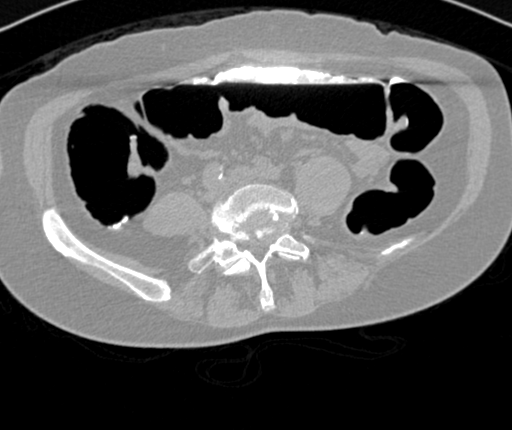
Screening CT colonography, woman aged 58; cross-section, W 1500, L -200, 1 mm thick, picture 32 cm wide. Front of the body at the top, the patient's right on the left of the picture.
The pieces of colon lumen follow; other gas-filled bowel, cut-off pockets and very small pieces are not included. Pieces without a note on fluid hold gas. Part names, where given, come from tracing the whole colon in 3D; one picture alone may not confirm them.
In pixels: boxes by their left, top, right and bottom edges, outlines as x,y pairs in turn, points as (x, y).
The fluid lies against the front wall of the bowel, so the patient is prone.
Level: about 1 cm below the top of the iliac crests. 4 separate pieces of colon lumen.
1. Ascending colon, on the patient's right: outline (90,106,116,110,139,132,140,127,159,142,166,152,159,168,148,162,144,165,138,152,138,136,128,135,127,178,149,177,154,191,142,210,130,216,123,214,109,224,92,215,71,174,71,126,86,115,83,110); 3.9 cm wide; gas-filled; some tagged residue lies along the wall.
2. Transverse colon, across the midline: (l=143, t=66, r=385, b=138); 3.5 cm wide; about 25% fluid, contrast-tagged, about 780 HU, up to 16 mm deep, fluid at (l=190, t=66, r=379, b=91).
3. Sigmoid-descending junction, on the patient's left: outline (401,160,418,162,431,176,433,194,429,202,399,225,373,233,363,224,358,232,353,232,348,226,347,217,353,210,354,201,368,191,397,193,399,188,390,178,393,167); 2.5 cm wide.
4. Transverse colon, on the patient's left: (l=390, t=77, r=442, b=151); 2.1 cm wide; 5% of it is fluid, contrast-tagged, about 870 HU, up to 5 mm deep, fluid at (l=390, t=77, r=406, b=84).